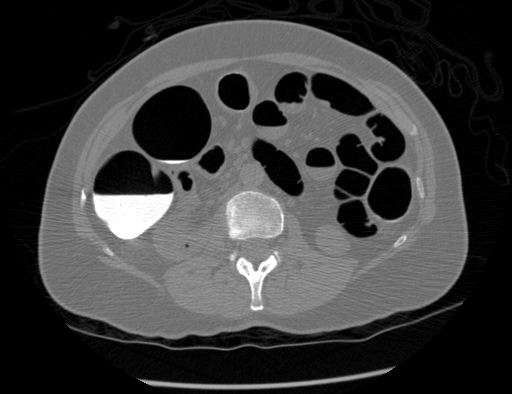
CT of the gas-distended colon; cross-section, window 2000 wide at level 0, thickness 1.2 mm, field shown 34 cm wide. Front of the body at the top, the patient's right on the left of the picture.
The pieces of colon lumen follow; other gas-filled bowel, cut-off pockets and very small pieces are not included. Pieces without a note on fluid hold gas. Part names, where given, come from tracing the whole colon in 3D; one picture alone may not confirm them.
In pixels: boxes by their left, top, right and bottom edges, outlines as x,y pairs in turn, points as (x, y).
Position: supine (face up), as the fluid layers on the back side.
Level: about 8 cm above the iliac crests. Colon lumen: 4 pieces.
1. Ascending colon, on the patient's right: (l=93, t=151, r=172, b=239); 4.3 cm wide; fluid fills about 55%, tagged (1120 HU), up to 33 mm deep, fluid at (l=93, t=191, r=172, b=239).
2. Transverse colon, on the patient's right: (l=133, t=86, r=210, b=163); 4.8 cm wide; under 5% fluid, contrast-tagged, about 850 HU, up to 3 mm deep, fluid at (l=161, t=159, r=185, b=163).
3. Transverse colon, near the midline: (l=219, t=74, r=248, b=109); 2.0 cm wide.
4. Descending colon, on the patient's left: (l=368, t=168, r=410, b=218); 2.7 cm wide.